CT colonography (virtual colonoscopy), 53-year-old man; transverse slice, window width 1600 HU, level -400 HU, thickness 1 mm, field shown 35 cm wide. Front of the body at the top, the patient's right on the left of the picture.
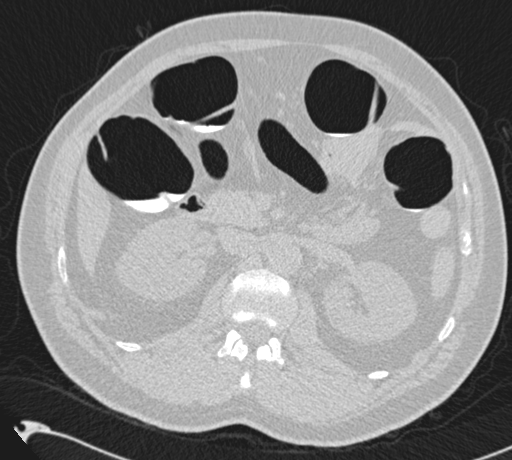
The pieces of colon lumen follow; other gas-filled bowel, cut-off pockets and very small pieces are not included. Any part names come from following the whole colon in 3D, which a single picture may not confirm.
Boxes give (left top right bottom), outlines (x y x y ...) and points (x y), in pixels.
Position: supine (lying on the back), as the fluid layers on the posterior side.
Height: about 10 cm above the iliac crests. Colon lumen: 5 pieces.
Ascending colon near the hepatic flexure, on the patient's right, at (87 116 192 213): 5.2 cm wide, 10% of it is fluid, tagged bright, near 690 HU, up to 16 mm deep, fluid at (124 191 184 213). Transverse colon near the hepatic flexure, on the patient's right, at (152 57 236 132): 3.9 cm wide, 5% of it is fluid, contrast-tagged, about 660 HU, fluid at (176 119 223 132). Transverse colon, on the patient's left, at (305 60 374 132): 4.5 cm wide, gas-filled; some tagged residue lies along the wall. Transverse colon, on the patient's left, at (376 88 385 120): 0.5 cm wide, gas only. Descending colon, on the patient's left, at (384 137 451 207): 4.0 cm wide, gas only.
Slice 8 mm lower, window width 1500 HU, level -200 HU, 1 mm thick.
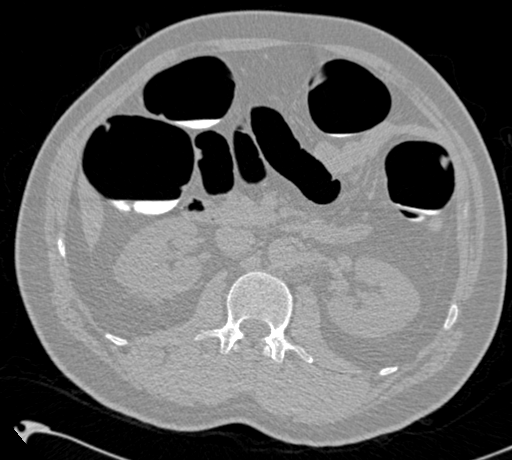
The open lumen of the colon shows in 4 places.
Ascending colon, on the patient's right, at (83 116 193 215): 6.2 cm wide, about 10% fluid, tagged bright, near 680 HU, up to 12 mm deep, fluid at (110 198 178 215). Transverse colon, on the patient's right, at (144 57 234 128): 4.6 cm wide, 5% of it is fluid, tagged (800 HU), up to 7 mm deep, fluid at (176 118 219 128). Transverse colon, on the patient's left, at (308 60 390 132): 4.3 cm wide, gas-filled; some tagged residue lies along the wall. Descending colon, on the patient's left, at (385 141 453 208): 3.8 cm wide, gas, with bright residue at its wall.
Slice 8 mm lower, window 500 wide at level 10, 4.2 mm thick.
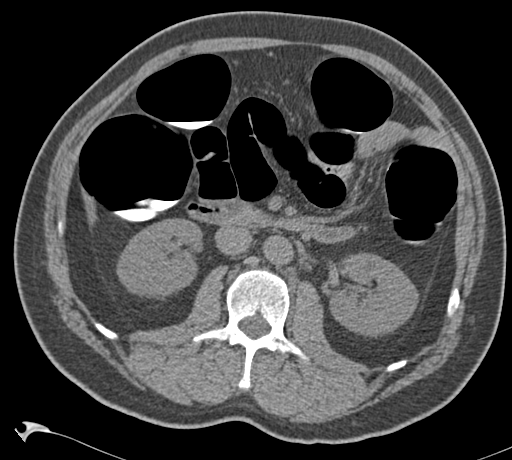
Colon lumen: 5 pieces.
Ascending colon, on the patient's right, at (81 115 190 221): 5.8 cm wide, fluid fills about 10%, contrast-tagged, about 650 HU, fluid at (114 196 176 221). Transverse colon, on the patient's right, at (138 56 229 128): 4.4 cm wide, fluid fills about 5%, contrast-tagged, about 780 HU, up to 6 mm deep, fluid at (169 120 208 128). Transverse colon, on the patient's left, at (312 59 391 130): 3.8 cm wide, filled with gas. Descending colon, on the patient's left, at (387 148 456 221): 4.3 cm wide, gas-filled, no fluid. Descending colon, on the patient's left, at (396 221 432 238): 1.1 cm wide, gas only.